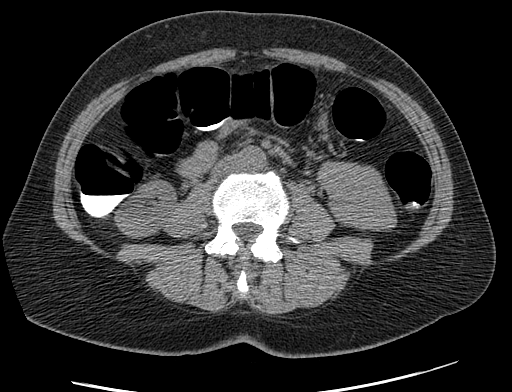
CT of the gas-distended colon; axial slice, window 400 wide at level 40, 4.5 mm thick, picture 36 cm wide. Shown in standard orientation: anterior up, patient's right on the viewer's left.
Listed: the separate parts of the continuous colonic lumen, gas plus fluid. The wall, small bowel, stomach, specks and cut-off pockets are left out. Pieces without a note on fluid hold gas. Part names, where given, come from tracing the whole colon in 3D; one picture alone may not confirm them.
Positions are pixels; a box gives two corners and an outline is an SVG path.
Position: supine (face up), as the fluid layers on the posterior side.
Level: about 3 cm above the iliac crests. The open lumen of the colon shows in 8 places.
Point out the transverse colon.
Transverse colon running into the hepatic flexure, on the patient's right, outline M155 78H159L166 85L175 101L169 108L174 116L169 115L163 121H178L181 125L177 144L166 152L150 149L137 139L132 131L139 132V126L127 121L123 115V107H132L134 104L127 97L145 83L153 82Z, 2.6 cm wide; on the patient's right, x1=179 y1=68 x2=227 y2=130, 2.9 cm wide, 5% of it is fluid, tagged (770 HU), fluid at x1=197 y1=119 x2=223 y2=130; near the midline, x1=233 y1=76 x2=253 y2=115, 1.4 cm wide; near the midline, x1=255 y1=71 x2=268 y2=116, 0.8 cm wide; on the patient's left, x1=275 y1=65 x2=313 y2=124, 2.6 cm wide; on the patient's left, x1=334 y1=89 x2=383 y2=138, 3.2 cm wide.
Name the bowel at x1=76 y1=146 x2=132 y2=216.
Ascending colon near the hepatic flexure, 2.6 cm wide, fluid fills about 35%, tagged bright, near 840 HU, up to 18 mm deep, fluid at x1=81 y1=191 x2=129 y2=216.
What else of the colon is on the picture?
Descending colon, on the patient's left, x1=386 y1=153 x2=430 y2=203, 2.8 cm wide.
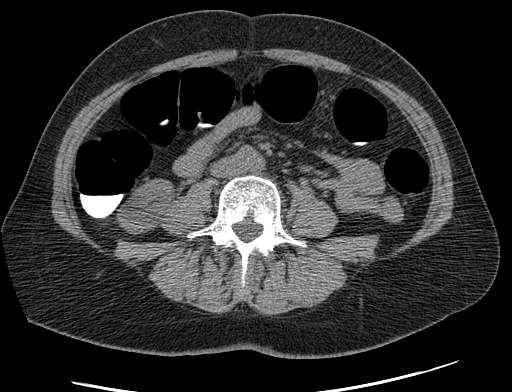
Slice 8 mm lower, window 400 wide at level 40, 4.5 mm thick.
6 separate pieces of colon lumen.
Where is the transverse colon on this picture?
On the patient's right, outline M169 72L176 74L174 100L176 121L173 122L168 111L165 112L163 119L155 126L167 127L169 131L166 137L156 138L132 120L137 119L139 114L136 111H125L122 100L135 87Z, 2.6 cm wide; on the patient's right, x1=181 y1=69 x2=233 y2=126, 2.9 cm wide, almost all gas; on the patient's left, x1=265 y1=66 x2=315 y2=121, 3.4 cm wide; on the patient's left, x1=335 y1=90 x2=385 y2=144, 3.3 cm wide.
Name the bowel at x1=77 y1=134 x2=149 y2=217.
Ascending colon near the hepatic flexure, 3.1 cm wide, 20% of it is fluid, tagged (840 HU), up to 19 mm deep, fluid at x1=81 y1=191 x2=123 y2=217.
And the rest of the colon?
Descending colon, on the patient's left, x1=386 y1=150 x2=427 y2=190, 2.7 cm wide.
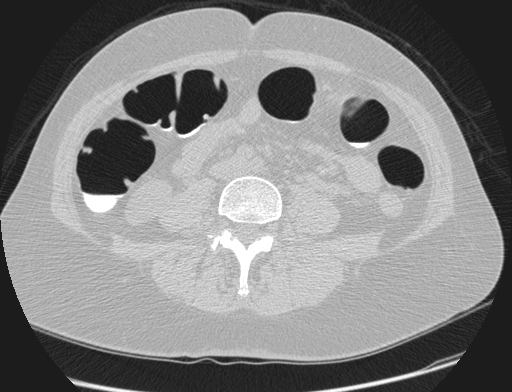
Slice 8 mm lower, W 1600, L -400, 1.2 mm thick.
Colon lumen: 5 pieces.
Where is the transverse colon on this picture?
On the patient's right, outline M193 70L211 72L217 91L222 81L226 97L214 114L205 112L201 116L202 122L189 131H177L175 109L167 115V127L161 125V118L149 123L126 111L123 99L130 91L137 93L139 85L169 74L174 81L178 103L184 75Z, 2.7 cm wide, gas-filled; some tagged residue lies along the wall; on the patient's left, x1=259 y1=68 x2=314 y2=119, 3.5 cm wide; on the patient's left, outline M371 100H375L384 108L388 117L387 123L379 134L368 141L367 145L361 147L353 146L342 131V118H347L346 120L348 121L366 102Z, 2.2 cm wide, about 5% fluid, tagged bright, near 640 HU, up to 5 mm deep, fluid at x1=350 y1=141 x2=368 y2=147.
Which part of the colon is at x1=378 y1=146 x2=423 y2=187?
Descending colon, 2.5 cm wide.
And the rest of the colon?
Ascending colon near the hepatic flexure, on the patient's right, outline M113 119L129 121L142 128L145 133L140 136L152 143L154 155L149 166L134 180L127 176L122 179L126 190L115 204L97 213L85 201L77 172L78 156L80 151L88 155L93 151L84 144L87 136L94 130L106 132Z, 3.5 cm wide, 10% of it is fluid, tagged bright, near 770 HU, up to 16 mm deep, fluid at x1=83 y1=191 x2=123 y2=213.